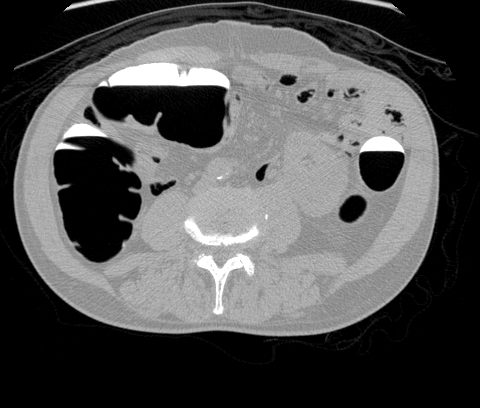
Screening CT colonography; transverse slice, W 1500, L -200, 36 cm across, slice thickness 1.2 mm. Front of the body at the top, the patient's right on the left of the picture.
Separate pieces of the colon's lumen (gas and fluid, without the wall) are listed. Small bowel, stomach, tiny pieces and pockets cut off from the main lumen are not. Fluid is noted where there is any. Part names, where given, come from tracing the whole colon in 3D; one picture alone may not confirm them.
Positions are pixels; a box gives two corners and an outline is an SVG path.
Position: prone (face down), as the fluid layers on the anterior side.
The slice lies about 1 cm above the top of the iliac crests. 4 separate pieces of colon lumen.
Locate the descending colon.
On the patient's left, x1=340 y1=196 x2=365 y2=221, 1.4 cm wide; on the patient's left, x1=360 y1=136 x2=403 y2=190, 3.2 cm wide, about 30% fluid, contrast-tagged, about 1120 HU, up to 13 mm deep, fluid at x1=361 y1=136 x2=403 y2=153.
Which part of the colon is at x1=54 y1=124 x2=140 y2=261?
Ascending colon, 4.3 cm wide, 5% of it is fluid, tagged (1180 HU), up to 12 mm deep, fluid at x1=64 y1=124 x2=106 y2=139 and x1=57 y1=144 x2=69 y2=150.
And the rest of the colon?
Transverse colon, on the patient's right, x1=93 y1=63 x2=228 y2=147, 4.6 cm wide, fluid fills about 30%, tagged (1070 HU), up to 19 mm deep, fluid at x1=99 y1=63 x2=228 y2=88.